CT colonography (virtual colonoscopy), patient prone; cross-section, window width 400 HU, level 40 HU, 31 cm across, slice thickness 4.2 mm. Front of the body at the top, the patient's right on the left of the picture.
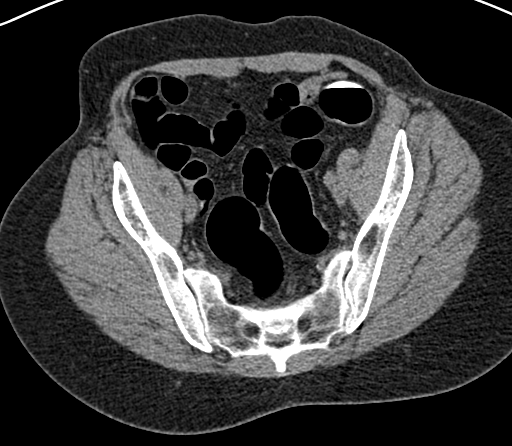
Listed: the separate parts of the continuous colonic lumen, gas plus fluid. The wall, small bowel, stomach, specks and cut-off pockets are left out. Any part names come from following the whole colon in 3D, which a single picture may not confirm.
Boxes give (left top right bottom), outlines (x y x y ...) and points (x y), in pixels.
Level: about 7 cm below the top of the iliac crests. Colon lumen: 3 pieces.
Sigmoid colon near the rectum, near the midline, at outline (232 200 244 201 252 207 258 219 257 231 268 240 276 254 278 273 268 286 260 284 234 262 221 257 210 244 207 226 211 215 217 206): 3.0 cm wide, gas only. Sigmoid colon, on the patient's left, at outline (283 169 293 171 306 190 310 213 324 234 324 242 319 248 301 249 284 234 271 203 273 181): 2.3 cm wide, filled with gas. Sigmoid colon, on the patient's left, at (322 82 369 121): 2.3 cm wide, about 15% fluid, tagged (840 HU), up to 5 mm deep, fluid at (327 82 360 89).